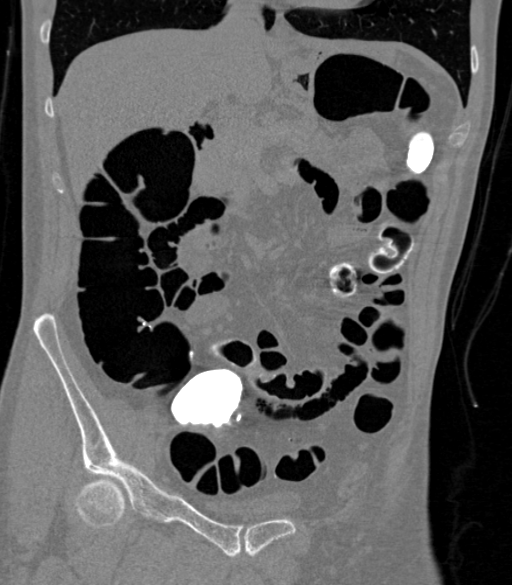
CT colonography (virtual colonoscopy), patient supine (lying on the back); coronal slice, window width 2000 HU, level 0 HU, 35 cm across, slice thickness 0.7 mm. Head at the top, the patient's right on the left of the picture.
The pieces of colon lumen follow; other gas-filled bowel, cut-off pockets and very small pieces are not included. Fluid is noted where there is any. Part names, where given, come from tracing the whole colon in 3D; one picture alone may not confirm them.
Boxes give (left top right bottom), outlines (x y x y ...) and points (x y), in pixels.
The open lumen of the colon shows in 14 places.
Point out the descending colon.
On the patient's left, (387 181 428 221), 2.4 cm wide.
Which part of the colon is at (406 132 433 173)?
Transverse colon, 1.7 cm wide, filled with fluid, tagged bright, near 2860 HU.
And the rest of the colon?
Ascending colon near the right colic (hepatic) flexure, on the patient's right, outline (98 174 137 223 142 239 137 251 147 257 137 269 150 267 156 274 156 283 143 289 159 293 162 310 148 321 138 314 136 332 146 327 153 332 167 322 187 342 190 366 176 383 135 387 144 370 127 382 115 380 86 343 78 299 86 290 78 284 82 244 119 238 84 236 81 229 84 206 108 203 85 199), 4.1 cm wide, gas, with bright residue at its wall.
Transverse colon running into the right colic (hepatic) flexure, on the patient's right, (104 128 193 221), 3.7 cm wide.
Sigmoid colon, on the patient's right, (171 432 214 481), 2.6 cm wide.
Cecum, on the patient's right, (172 369 241 426), 3.5 cm wide, filled with fluid, tagged bright, near 2560 HU.
Sigmoid colon, on the patient's right, (197 466 217 493), 1.2 cm wide.
Sigmoid colon, near the midline, outline (241 447 249 448 256 455 260 467 259 477 253 484 249 486 240 484 235 491 228 493 222 488 219 460 229 455 232 461 233 471 238 475 241 459 236 451), 1.4 cm wide.
Sigmoid colon, near the midline, (276 451 314 480), 1.4 cm wide.
Sigmoid colon, on the patient's left, (312 447 324 460), 0.5 cm wide.
Left colic (splenic) flexure running into the transverse colon, on the patient's left, (314 55 402 119), 4.2 cm wide.
Sigmoid colon, on the patient's left, (354 395 391 432), 2.2 cm wide.
Junction of the sigmoid and descending colon, on the patient's left, (373 323 403 349), 1.5 cm wide.
Left colic (splenic) flexure, on the patient's left, outline (408 78 412 78 428 97 428 104 426 109 416 112 414 114 416 116 413 117 411 116 411 105 404 106 403 108 399 106 402 93), 1.5 cm wide.